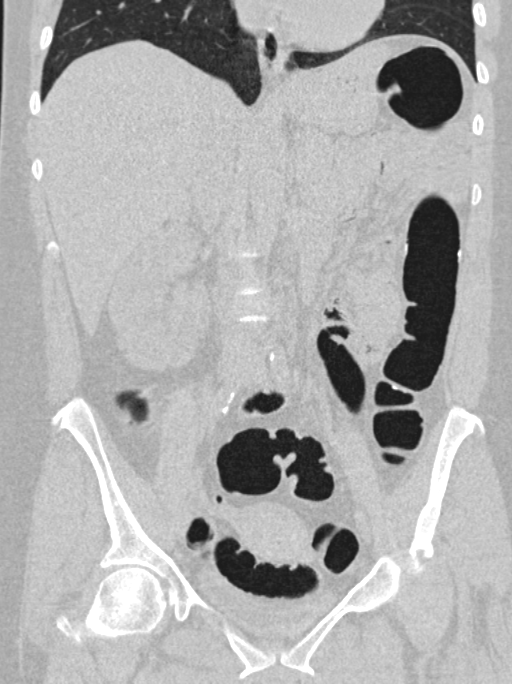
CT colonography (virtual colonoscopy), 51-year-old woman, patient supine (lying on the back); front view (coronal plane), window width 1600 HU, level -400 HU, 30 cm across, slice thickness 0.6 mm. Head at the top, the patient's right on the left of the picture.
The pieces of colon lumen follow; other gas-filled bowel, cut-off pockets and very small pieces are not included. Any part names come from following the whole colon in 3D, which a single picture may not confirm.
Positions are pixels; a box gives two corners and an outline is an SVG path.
7 separate pieces of colon lumen.
| Part | Side | Place | Width | Content |
| --- | --- | --- | --- | --- |
| sigmoid colon | near the midline | x1=217 y1=429 x2=332 y2=500 | 3.1 cm | filled with gas |
| sigmoid colon | on the patient's left | x1=312 y1=524 x2=333 y2=546 | 0.6 cm | no fluid |
| sigmoid colon | on the patient's left | x1=325 y1=530 x2=357 y2=572 | 1.6 cm | no fluid |
| sigmoid-descending junction | on the patient's left | x1=374 y1=411 x2=421 y2=448 | 2.1 cm | filled with gas |
| sigmoid-descending junction | on the patient's left | x1=375 y1=382 x2=411 y2=404 | 1.1 cm | filled with gas |
| descending colon running into the splenic flexure | on the patient's left | x1=378 y1=48 x2=461 y2=127 | 3.5 cm | filled with gas |
| descending colon | on the patient's left | outline M428 198L442 199L454 213L457 267L442 357L430 383L413 389L386 376L384 367L403 340H416L405 328L408 307L418 303L407 298L403 277L411 218Z | 3.0 cm | gas only |